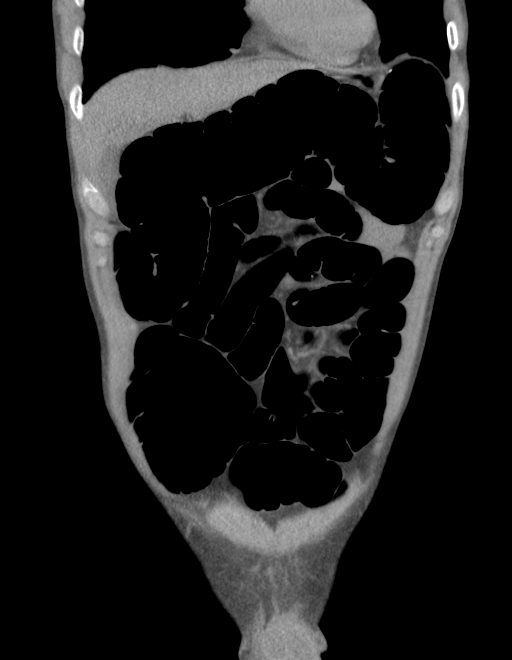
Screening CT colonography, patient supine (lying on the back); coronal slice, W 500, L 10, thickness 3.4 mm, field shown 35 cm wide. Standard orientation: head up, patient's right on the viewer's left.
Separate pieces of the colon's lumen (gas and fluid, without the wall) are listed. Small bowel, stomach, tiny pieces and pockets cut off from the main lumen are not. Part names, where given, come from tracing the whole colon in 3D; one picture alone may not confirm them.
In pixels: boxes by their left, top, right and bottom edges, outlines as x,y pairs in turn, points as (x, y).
Colon lumen: 7 pieces.
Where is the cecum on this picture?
On the patient's right, (l=129, t=337, r=253, b=490), 6.9 cm wide, gas only; on the patient's right, outline (156,326,166,326,174,332,174,335,151,360,146,368,139,375,135,376,137,372,136,351,139,338,145,331,155,328), 1.6 cm wide, filled with gas.
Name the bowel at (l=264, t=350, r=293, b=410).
Sigmoid colon, 1.9 cm wide, no fluid.
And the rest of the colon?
Right colic (hepatic) flexure, on the patient's right, (l=116, t=235, r=134, b=265), 1.0 cm wide, filled with gas.
Transverse colon near the splenic flexure, across the midline, outline (407,63,423,64,437,75,447,117,442,123,446,166,436,167,441,182,428,206,417,202,417,217,389,221,373,212,360,203,356,186,350,194,348,181,336,176,340,159,319,156,312,145,285,176,257,189,216,204,202,192,208,223,194,288,166,320,154,320,144,306,145,317,131,313,118,278,121,269,140,249,156,277,161,254,139,244,133,229,143,220,128,225,120,215,118,185,132,178,121,171,122,159,132,144,151,138,157,145,155,132,177,124,184,132,186,124,199,123,204,136,207,119,220,112,232,125,233,108,242,99,251,97,258,106,261,90,273,85,281,95,282,78,314,71,337,84,336,94,347,85,370,99,372,128,380,132,375,168,381,171,399,162,389,152,394,147,388,144,390,123,383,121,381,98,393,71), 5.0 cm wide, filled with gas.
Sigmoid colon, near the midline, (l=231, t=442, r=339, b=508), 4.0 cm wide, filled with gas.
Sigmoid colon, on the patient's left, (l=295, t=400, r=310, b=410), 0.6 cm wide, no fluid.